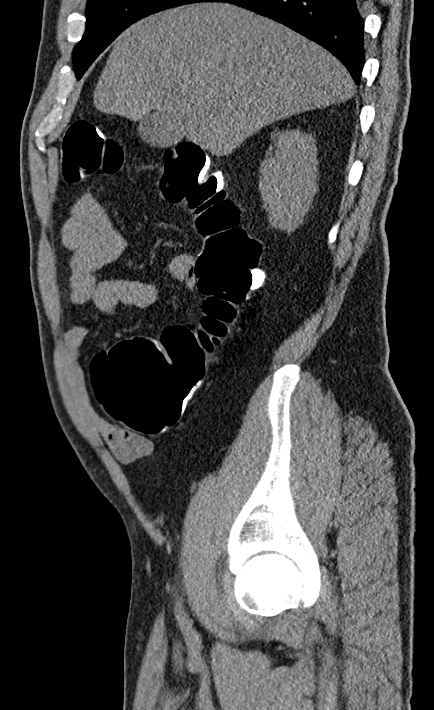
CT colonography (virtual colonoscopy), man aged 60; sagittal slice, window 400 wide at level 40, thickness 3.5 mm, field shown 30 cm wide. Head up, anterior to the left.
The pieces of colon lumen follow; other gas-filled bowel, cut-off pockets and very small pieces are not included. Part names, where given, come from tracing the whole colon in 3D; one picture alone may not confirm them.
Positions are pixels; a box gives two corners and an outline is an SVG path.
Position: supine, as the fluid layers on the posterior side.
The plane lies 9 cm right of the midline. Colon lumen: 10 pieces.
1. Loop of colon: x1=64 y1=122 x2=101 y2=179; 2.5 cm wide; gas, with bright residue at its wall.
2. Loop of colon: x1=91 y1=328 x2=203 y2=431; 5.0 cm wide; a little fluid, tagged (520 HU), fluid at x1=180 y1=389 x2=194 y2=413.
3. Loop of colon: x1=105 y1=142 x2=122 y2=171; 1.2 cm wide; filled with gas.
4. Loop of colon: outline M185 143L198 148L204 155V161L196 175L195 184L188 194L185 192L176 200H171L165 196L172 184L168 178H165V158L167 156L170 162H174L180 156L178 148Z; 2.0 cm wide; gas, with bright residue at its wall.
5. Loop of colon: outline M212 176L215 179L214 191L193 206L192 197Z; 0.8 cm wide; gas-filled; some tagged residue lies along the wall.
6. Loop of colon: x1=196 y1=230 x2=263 y2=301; 3.1 cm wide; fluid fills about 5%, tagged bright, near 810 HU, up to 12 mm deep, fluid at x1=247 y1=270 x2=263 y2=289.
7. Loop of colon: x1=197 y1=192 x2=223 y2=211; 0.4 cm wide; filled with gas.
8. Loop of colon: x1=198 y1=201 x2=238 y2=232; 1.7 cm wide; no fluid.
9. Loop of colon: x1=204 y1=298 x2=233 y2=319; 1.2 cm wide; gas only.
10. Loop of colon: x1=204 y1=319 x2=224 y2=334; 0.8 cm wide; gas-filled, no fluid.